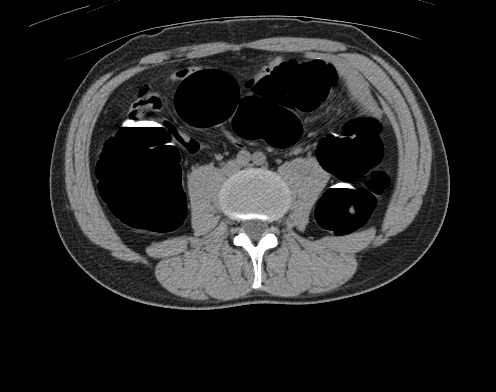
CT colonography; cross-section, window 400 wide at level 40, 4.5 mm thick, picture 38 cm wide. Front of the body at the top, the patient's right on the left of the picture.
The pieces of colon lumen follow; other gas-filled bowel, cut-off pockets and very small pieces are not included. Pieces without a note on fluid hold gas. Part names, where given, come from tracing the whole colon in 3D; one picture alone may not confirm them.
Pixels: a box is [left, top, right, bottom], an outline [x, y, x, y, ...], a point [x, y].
Patient prone (face down): fluid settles along the front wall.
Level: about 3 cm above the iliac crests. 6 separate pieces of colon lumen.
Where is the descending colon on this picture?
On the patient's left, [317, 189, 373, 234], 2.2 cm wide, gas-filled; some tagged residue lies along the wall.
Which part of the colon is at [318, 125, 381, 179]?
Sigmoid colon, 2.4 cm wide.
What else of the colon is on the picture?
Ascending colon, on the patient's right, [97, 122, 185, 230], 4.8 cm wide, a little fluid, tagged bright, near 1310 HU, up to 5 mm deep, fluid at [125, 122, 159, 128].
Sigmoid colon, on the patient's right, [175, 70, 237, 126], 4.1 cm wide.
Sigmoid colon, near the midline, [233, 104, 301, 146], 2.7 cm wide.
Sigmoid colon, on the patient's left, outline [316, 60, 324, 63, 329, 85, 326, 94, 318, 98, 318, 105, 310, 110, 299, 108, 284, 89, 281, 93, 289, 104, 255, 89, 258, 83, 270, 76, 276, 68, 281, 70, 283, 63, 294, 62, 305, 65], 2.9 cm wide.